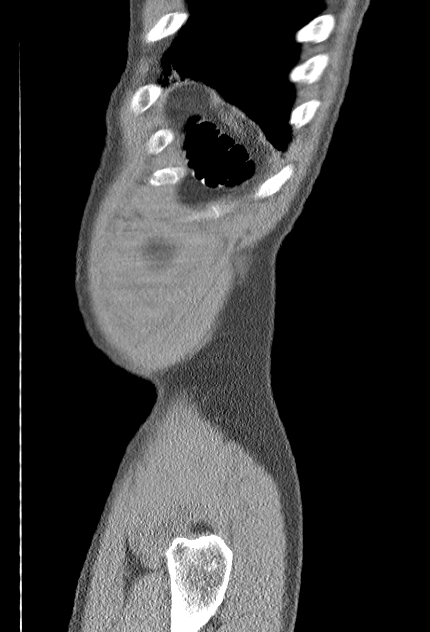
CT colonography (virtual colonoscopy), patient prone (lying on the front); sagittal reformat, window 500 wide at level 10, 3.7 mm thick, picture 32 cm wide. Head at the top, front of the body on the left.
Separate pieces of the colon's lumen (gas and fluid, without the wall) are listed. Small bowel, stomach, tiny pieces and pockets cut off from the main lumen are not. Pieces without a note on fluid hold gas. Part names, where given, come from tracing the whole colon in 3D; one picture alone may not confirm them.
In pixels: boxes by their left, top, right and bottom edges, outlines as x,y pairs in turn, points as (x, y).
The plane lies 14 cm left of the midline. Colon lumen: one piece.
Descending colon near the splenic flexure at outline (203,123,212,126,217,139,222,135,232,141,226,148,227,153,236,146,244,150,247,158,243,163,251,164,249,175,229,182,231,178,227,176,222,183,219,180,216,185,209,185,204,175,196,175,195,165,190,163,192,157,189,155,187,142,192,126): 2.6 cm wide.